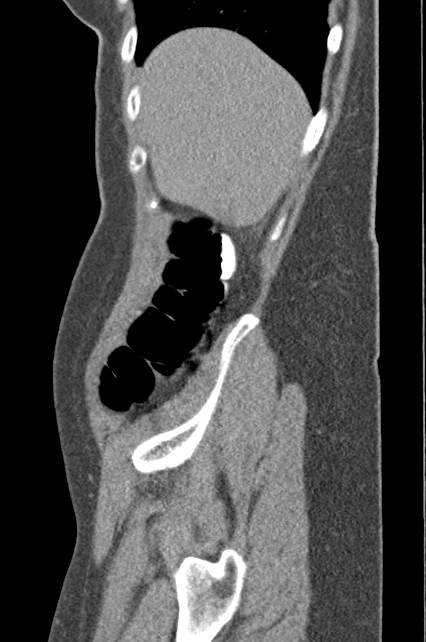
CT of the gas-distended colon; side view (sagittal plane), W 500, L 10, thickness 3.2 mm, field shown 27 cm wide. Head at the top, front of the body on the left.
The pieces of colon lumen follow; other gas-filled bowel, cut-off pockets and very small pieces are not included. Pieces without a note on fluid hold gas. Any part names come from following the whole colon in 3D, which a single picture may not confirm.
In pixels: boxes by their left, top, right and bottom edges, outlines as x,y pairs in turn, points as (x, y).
Patient supine (lying on the back): fluid settles along the posterior wall.
The plane lies 10 cm right of the midline. The open lumen of the colon shows in 2 places.
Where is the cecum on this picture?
(l=103, t=348, r=152, b=407), 2.0 cm wide.
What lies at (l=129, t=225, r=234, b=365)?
Ascending colon near the cecum, 2.9 cm wide, 10% of it is fluid, contrast-tagged, about 610 HU, up to 12 mm deep, fluid at (l=216, t=232, r=234, b=280).